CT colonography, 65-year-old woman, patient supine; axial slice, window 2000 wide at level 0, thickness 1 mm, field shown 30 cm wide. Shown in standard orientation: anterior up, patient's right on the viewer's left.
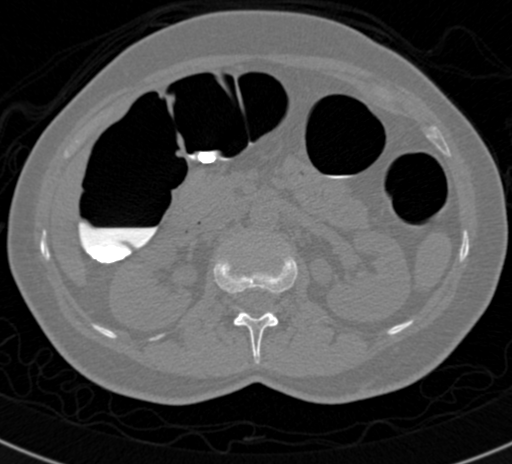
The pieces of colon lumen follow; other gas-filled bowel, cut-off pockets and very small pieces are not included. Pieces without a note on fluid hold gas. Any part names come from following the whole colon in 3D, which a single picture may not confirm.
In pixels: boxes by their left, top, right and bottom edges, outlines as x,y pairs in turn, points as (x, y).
Height: about 9 cm above the iliac crests. 3 separate pieces of colon lumen.
| Part | Side | Place | Width | Content |
| --- | --- | --- | --- | --- |
| transverse colon running into the right colic (hepatic) flexure | on the patient's right | outline (204,73,211,74,231,99,225,75,232,78,244,117,239,78,248,73,266,74,282,87,285,111,275,126,254,140,249,136,246,145,226,160,219,158,224,157,220,149,217,159,211,162,190,158,185,140,176,129,178,148,174,155,183,158,187,167,181,182,169,191,170,200,156,230,144,245,122,259,103,263,92,258,82,244,82,224,90,221,81,215,80,201,96,142,140,97,150,92,165,101,173,120,176,95,168,92,169,86) | 5.1 cm | fluid fills about 15%, tagged bright, near 930 HU, up to 25 mm deep, fluid at (l=189, t=149, r=217, b=162) and (l=82, t=222, r=157, b=263) |
| transverse colon | on the patient's left | (l=306, t=95, r=384, b=174) | 4.3 cm | gas, with bright residue at its wall |
| descending colon | on the patient's left | (l=386, t=153, r=446, b=223) | 3.3 cm | gas |